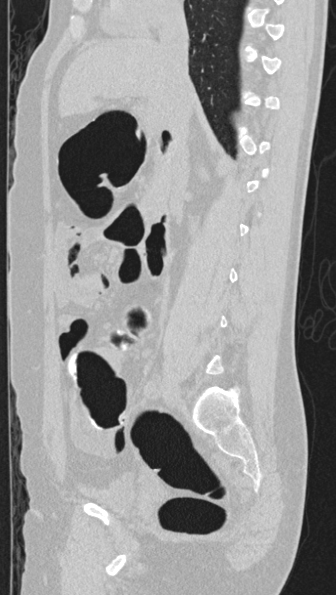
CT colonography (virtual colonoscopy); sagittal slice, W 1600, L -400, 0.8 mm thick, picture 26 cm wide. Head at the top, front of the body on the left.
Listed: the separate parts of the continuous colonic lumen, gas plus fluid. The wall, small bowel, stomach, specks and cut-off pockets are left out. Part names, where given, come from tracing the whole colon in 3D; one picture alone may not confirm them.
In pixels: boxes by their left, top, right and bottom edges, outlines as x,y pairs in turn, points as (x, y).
The fluid lies against the anterior wall of the bowel, so the patient is prone.
The plane lies 3 cm right of the midline. 5 separate pieces of colon lumen.
Transverse colon at outline (114,111,135,120,134,134,139,141,142,136,145,141,143,159,121,185,114,185,107,172,98,175,101,180,96,186,108,189,112,201,105,214,91,217,63,184,59,153,69,138,99,116): 4.3 cm wide, filled with gas. Cecum at outline (86,351,101,357,114,376,124,383,125,405,117,416,118,424,103,427,96,422,83,400,82,388,68,371,68,360): 3.2 cm wide, 5% of it is fluid, contrast-tagged, about 510 HU, up to 8 mm deep, fluid at (l=68, t=355, r=77, b=381). Cecum-ascending junction at (l=130, t=312, r=143, b=326): 0.9 cm wide, gas-filled, no fluid. Rectosigmoid region at outline (146,412,167,414,182,427,192,448,222,487,221,497,210,496,213,490,201,494,173,486,158,474,160,467,150,467,131,436,135,422): 3.9 cm wide, no fluid. Rectum at (l=159, t=498, r=224, b=534): 2.7 cm wide, filled with gas.